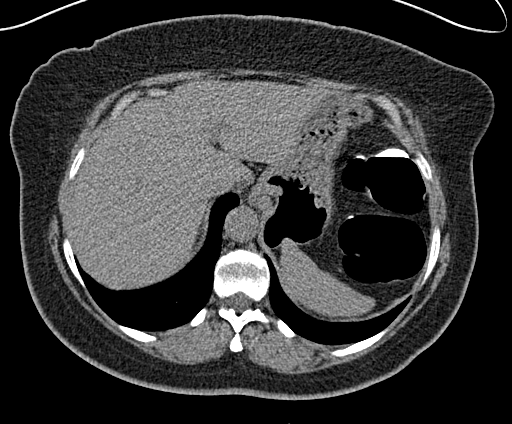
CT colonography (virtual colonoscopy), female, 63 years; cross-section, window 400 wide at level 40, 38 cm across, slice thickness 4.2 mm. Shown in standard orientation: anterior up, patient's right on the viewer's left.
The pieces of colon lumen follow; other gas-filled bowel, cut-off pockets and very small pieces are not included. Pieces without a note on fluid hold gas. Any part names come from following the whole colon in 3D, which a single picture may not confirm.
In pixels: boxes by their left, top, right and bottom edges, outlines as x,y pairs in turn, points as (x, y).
Patient prone (lying on the front): fluid settles along the front wall.
Height: about 16 cm above the iliac crests. Colon lumen: 3 pieces.
| Part | Side | Place | Width | Content |
| --- | --- | --- | --- | --- |
| descending colon near the left colic (splenic) flexure | on the patient's left | (l=340, t=216, r=425, b=280) | 4.4 cm | gas |
| left colic (splenic) flexure | on the patient's left | (l=344, t=156, r=362, b=188) | 1.3 cm | gas |
| left colic (splenic) flexure running into the transverse colon | on the patient's left | (l=367, t=149, r=424, b=211) | 3.7 cm | 10% of it is fluid, tagged bright, near 970 HU, up to 9 mm deep, fluid at (l=375, t=149, r=409, b=160) |